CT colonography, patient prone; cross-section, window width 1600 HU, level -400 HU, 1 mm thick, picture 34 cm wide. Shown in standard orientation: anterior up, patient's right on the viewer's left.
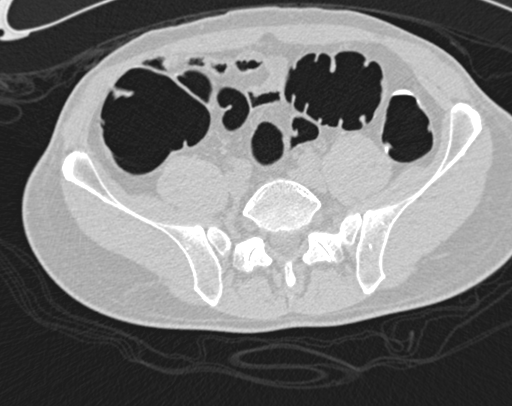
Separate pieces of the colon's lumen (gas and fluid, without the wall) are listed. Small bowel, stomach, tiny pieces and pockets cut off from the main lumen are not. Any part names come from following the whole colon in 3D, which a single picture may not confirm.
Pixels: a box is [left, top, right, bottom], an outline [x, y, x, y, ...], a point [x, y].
Level: about 4 cm below the iliac crests. 5 separate pieces of colon lumen.
Cecum-ascending junction, on the patient's right, at [101, 69, 209, 173]: 4.6 cm wide, gas only. Cecum, on the patient's right, at outline [187, 72, 199, 73, 207, 79, 210, 88, 206, 101, 179, 80, 178, 77, 184, 77, 185, 73]: 1.3 cm wide, filled with gas. Sigmoid colon, near the midline, at [252, 123, 282, 163]: 1.9 cm wide, gas only. Transverse colon, on the patient's left, at [285, 52, 381, 129]: 3.4 cm wide, no fluid. Sigmoid-descending junction, on the patient's left, at [382, 96, 431, 161]: 2.7 cm wide, gas, with bright residue at its wall.